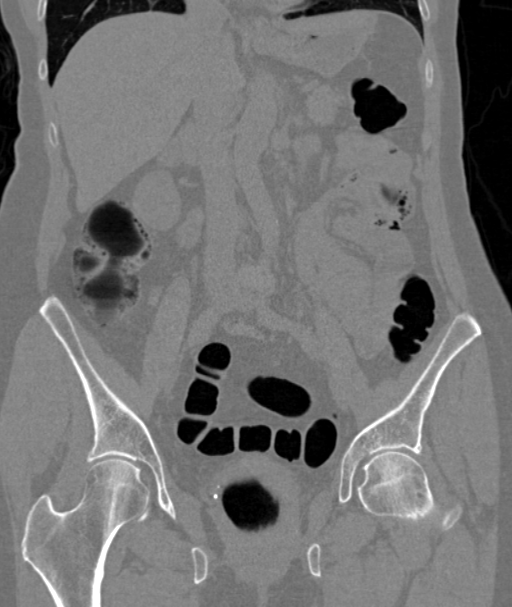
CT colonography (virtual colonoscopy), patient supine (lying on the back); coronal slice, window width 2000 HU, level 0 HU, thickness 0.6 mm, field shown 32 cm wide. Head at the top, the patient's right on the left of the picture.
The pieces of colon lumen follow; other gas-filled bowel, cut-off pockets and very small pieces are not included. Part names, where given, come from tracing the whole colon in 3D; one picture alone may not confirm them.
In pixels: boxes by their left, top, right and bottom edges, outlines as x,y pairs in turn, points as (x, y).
12 separate pieces of colon lumen.
1. Hepatic flexure running into the ascending colon, on the patient's right: (l=73, t=195, r=152, b=323); 4.0 cm wide; both gas and fluid.
2. Sigmoid colon, on the patient's right: (l=178, t=420, r=205, b=442); 1.2 cm wide; gas-filled, no fluid.
3. Sigmoid colon, on the patient's right: (l=185, t=379, r=217, b=414); 1.7 cm wide; no fluid.
4. Sigmoid colon, on the patient's right: (l=198, t=428, r=233, b=454); 1.5 cm wide; no fluid.
5. Sigmoid colon, on the patient's right: (l=199, t=343, r=229, b=368); 1.6 cm wide; gas only.
6. Rectum, near the midline: (l=223, t=484, r=276, b=527); 2.5 cm wide; filled with gas.
7. Sigmoid colon, near the midline: (l=239, t=425, r=270, b=450); 1.4 cm wide; filled with gas.
8. Sigmoid colon, near the midline: (l=249, t=378, r=309, b=415); 2.0 cm wide; no fluid.
9. Sigmoid colon, near the midline: (l=275, t=430, r=299, b=460); 1.5 cm wide; filled with gas.
10. Sigmoid colon, on the patient's left: (l=305, t=420, r=335, b=466); 1.8 cm wide; gas-filled, no fluid.
11. Left colic (splenic) flexure, on the patient's left: outline (364,78,371,82,366,88,367,90,374,90,378,86,384,87,405,108,404,114,393,124,376,132,367,131,362,126,361,117,355,113,356,100,352,88,356,82); 2.4 cm wide; no fluid.
12. Sigmoid-descending junction, on the patient's left: outline (411,278,424,280,427,284,433,300,433,317,430,326,424,328,427,335,423,340,412,339,418,344,418,350,410,352,407,360,401,360,396,355,390,333,394,328,400,330,404,328,401,323,396,322,394,314,397,307,407,305,407,301,402,299,401,295); 1.8 cm wide; gas only.